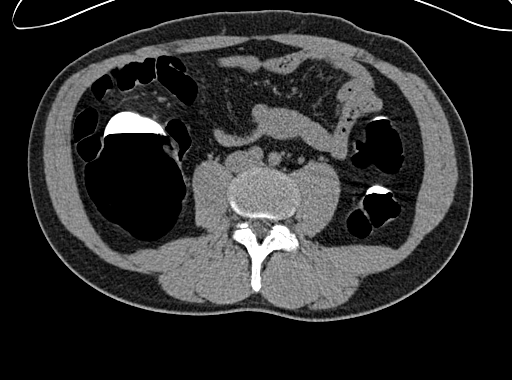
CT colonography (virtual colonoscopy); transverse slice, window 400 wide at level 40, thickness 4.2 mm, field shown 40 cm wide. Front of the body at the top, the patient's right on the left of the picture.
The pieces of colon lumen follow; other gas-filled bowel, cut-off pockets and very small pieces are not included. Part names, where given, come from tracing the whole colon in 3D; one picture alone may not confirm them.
Positions are pixels; a box gives two corners and an outline is an SVG path.
The fluid lies against the front wall of the bowel, so the patient is prone (lying on the front).
Level: about 3 cm above the iliac crests. 5 separate pieces of colon lumen.
| Part | Side | Place | Width | Content |
| --- | --- | --- | --- | --- |
| cecum | on the patient's right | outline M122 112L159 126L167 139L156 135L162 154L177 168L184 187L182 197L169 198L151 210L175 211L169 227L153 238L137 236L115 221L108 213L115 211L111 200L100 199L97 203L86 183V167L103 160L107 126Z | 5.4 cm | fluid fills about 10%, tagged bright, near 890 HU, up to 20 mm deep, fluid at x1=105 y1=112 x2=163 y2=136 |
| descending colon | on the patient's left | x1=348 y1=212 x2=369 y2=235 | 1.4 cm | gas only |
| transverse colon | on the patient's left | x1=355 y1=143 x2=366 y2=163 | 0.6 cm | gas only |
| descending colon | on the patient's left | outline M372 187H380L385 189L390 194V199L398 208V212L394 216L390 215L384 217L382 219V223L378 225L376 224L375 218L366 208L364 203L367 196V191Z | 2.0 cm | fluid fills about 15%, tagged bright, near 1050 HU, up to 7 mm deep, fluid at x1=367 y1=187 x2=387 y2=195 |
| transverse colon | on the patient's left | x1=369 y1=121 x2=401 y2=170 | 2.3 cm | gas-filled; some tagged residue lies along the wall |